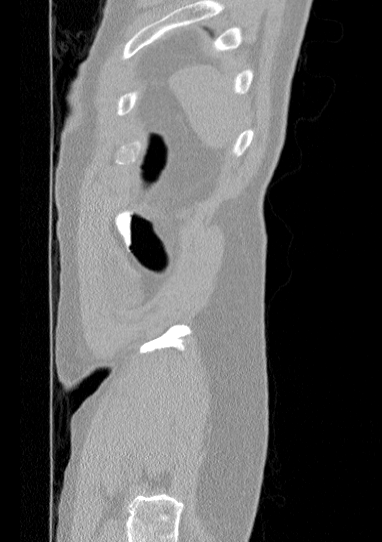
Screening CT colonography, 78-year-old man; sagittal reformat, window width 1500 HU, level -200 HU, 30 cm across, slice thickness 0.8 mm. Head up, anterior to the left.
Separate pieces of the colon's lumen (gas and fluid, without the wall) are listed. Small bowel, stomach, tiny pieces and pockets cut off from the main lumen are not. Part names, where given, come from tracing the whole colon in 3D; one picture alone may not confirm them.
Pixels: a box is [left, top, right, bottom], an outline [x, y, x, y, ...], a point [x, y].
Position: prone (face down), as the fluid layers on the front side.
The plane lies 14 cm left of the midline. Colon lumen: 2 pieces.
1. Colon: outline [126, 212, 151, 224, 152, 232, 159, 240, 165, 254, 165, 265, 161, 269, 146, 266, 128, 249, 125, 238, 116, 224, 116, 218]; 2.3 cm wide; 25% of it is fluid, tagged (720 HU), up to 13 mm deep, fluid at [116, 212, 132, 250].
2. Colon: [142, 135, 166, 181]; 1.6 cm wide; gas-filled, no fluid.